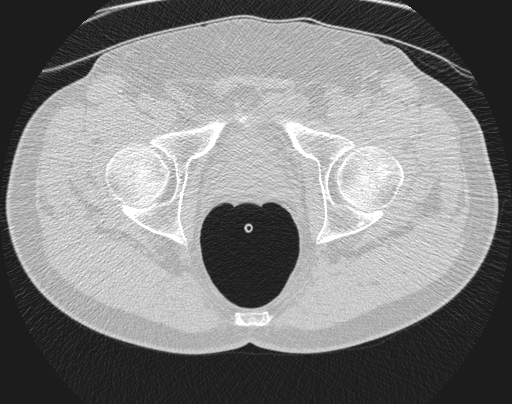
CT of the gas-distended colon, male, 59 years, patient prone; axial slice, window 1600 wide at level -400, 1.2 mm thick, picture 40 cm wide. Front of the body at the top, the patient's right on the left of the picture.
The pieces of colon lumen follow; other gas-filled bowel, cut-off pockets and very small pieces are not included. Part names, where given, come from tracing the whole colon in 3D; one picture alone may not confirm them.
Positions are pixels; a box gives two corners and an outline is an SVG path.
The slice lies about 14 cm below the top of the iliac crests. The open lumen of the colon shows in one place.
1. Rectum, near the midline: x1=200 y1=203 x2=298 y2=307; 7.2 cm wide; gas only.